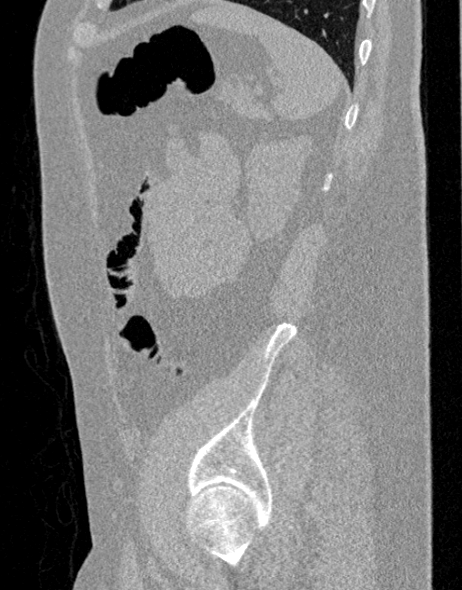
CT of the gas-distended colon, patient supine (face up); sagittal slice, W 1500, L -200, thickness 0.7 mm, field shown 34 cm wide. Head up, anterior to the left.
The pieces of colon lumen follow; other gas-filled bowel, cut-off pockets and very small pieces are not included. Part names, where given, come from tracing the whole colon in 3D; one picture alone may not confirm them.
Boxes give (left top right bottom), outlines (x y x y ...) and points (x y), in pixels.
The plane lies 10 cm left of the midline. Colon lumen: 2 pieces.
Left colic (splenic) flexure running into the transverse colon at outline (174 26 193 31 205 47 212 64 212 83 194 93 184 80 176 77 145 106 135 105 125 115 117 111 104 113 97 96 102 74 112 78 120 60 132 58 137 45 148 43 154 35): 3.7 cm wide, gas-filled, no fluid. Junction of the sigmoid and descending colon at outline (133 316 141 316 149 325 154 338 154 343 151 346 140 347 139 350 136 350 132 346 131 342 120 333): 1.9 cm wide, filled with gas.